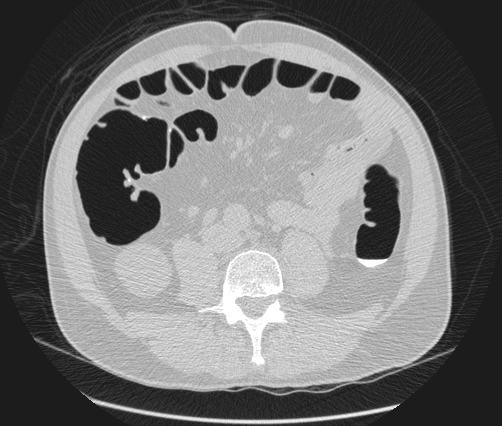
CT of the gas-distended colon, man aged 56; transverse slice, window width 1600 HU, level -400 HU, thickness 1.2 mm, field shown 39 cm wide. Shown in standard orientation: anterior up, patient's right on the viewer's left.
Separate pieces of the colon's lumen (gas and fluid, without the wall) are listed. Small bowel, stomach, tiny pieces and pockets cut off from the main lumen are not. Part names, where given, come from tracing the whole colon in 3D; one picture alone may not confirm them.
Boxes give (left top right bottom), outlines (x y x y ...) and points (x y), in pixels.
The fluid lies against the back wall of the bowel, so the patient is supine (lying on the back).
Height: about 1 cm above the iliac crests. The open lumen of the colon shows in 3 places.
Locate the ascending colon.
On the patient's right, (77 110 166 244), 3.9 cm wide, gas only; on the patient's right, outline (173 130 180 137 182 141 182 148 177 154 174 164 170 166 171 133), 0.9 cm wide, gas only.
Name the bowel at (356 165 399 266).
Descending colon, 2.8 cm wide, 5% of it is fluid, contrast-tagged, about 1020 HU, up to 8 mm deep, fluid at (359 257 386 266).
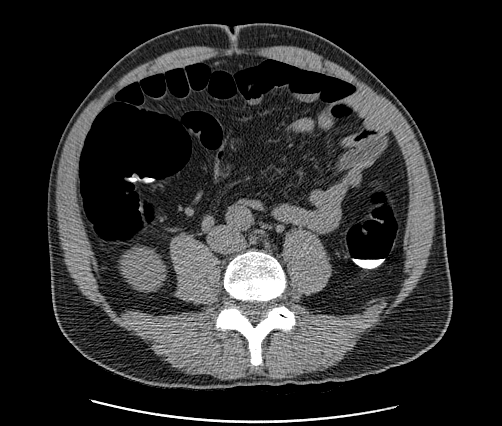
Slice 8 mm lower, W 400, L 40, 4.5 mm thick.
Colon lumen: 2 pieces.
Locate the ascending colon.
On the patient's right, outline (114 104 173 120 187 134 190 149 179 168 155 180 132 180 139 175 137 171 122 176 123 182 133 186 124 188 123 194 136 196 132 214 139 213 139 226 126 236 108 238 97 230 105 221 91 220 85 208 81 162 88 135 97 133 92 128 95 120), 4.8 cm wide, under 5% fluid, near 150 HU, up to 6 mm deep, fluid at (131 174 156 181).
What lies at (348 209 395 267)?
Descending colon near the sigmoid colon, 2.4 cm wide, 15% of it is fluid, tagged bright, near 990 HU, up to 9 mm deep, fluid at (354 257 383 267).
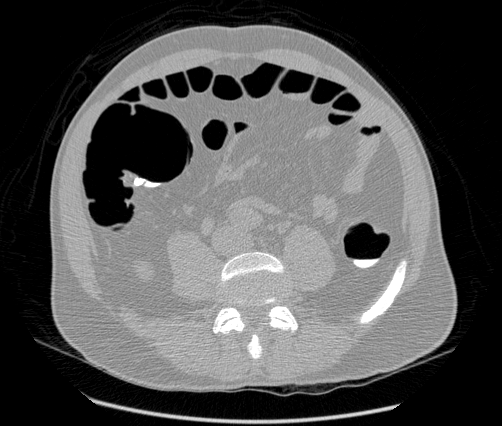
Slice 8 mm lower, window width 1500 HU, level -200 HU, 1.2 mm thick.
2 separate pieces of colon lumen.
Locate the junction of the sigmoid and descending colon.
On the patient's left, (344 223 388 266), 2.6 cm wide, 15% of it is fluid, tagged bright, near 970 HU, up to 7 mm deep, fluid at (353 258 377 266).
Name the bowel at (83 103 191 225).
Ascending colon, 5.2 cm wide, a little fluid, tagged bright, near 1030 HU, up to 10 mm deep, fluid at (134 174 161 186).